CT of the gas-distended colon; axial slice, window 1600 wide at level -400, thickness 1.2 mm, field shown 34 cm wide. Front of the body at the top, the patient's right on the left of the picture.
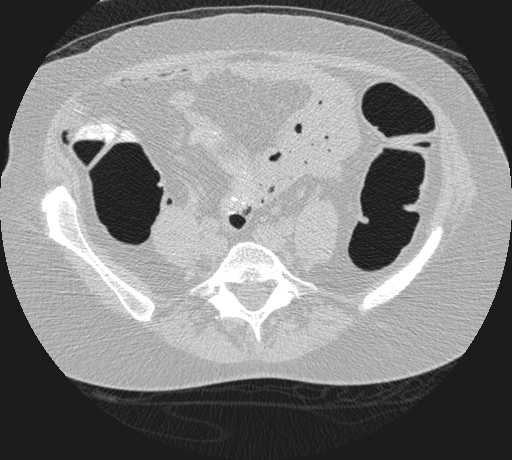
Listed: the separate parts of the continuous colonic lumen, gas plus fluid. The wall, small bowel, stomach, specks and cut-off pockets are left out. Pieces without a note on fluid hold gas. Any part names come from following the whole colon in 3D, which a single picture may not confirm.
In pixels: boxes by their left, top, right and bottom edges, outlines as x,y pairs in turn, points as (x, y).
Position: prone (lying on the front), as the fluid layers on the front side.
The slice lies about 1 cm below the iliac crests. Colon lumen: 3 pieces.
Cecum, on the patient's right, at outline (101,123,114,126,119,133,133,133,158,173,155,185,162,190,159,208,147,238,138,243,112,235,95,205,90,171,116,143,104,140,86,164,74,148,73,139,79,129): 4.2 cm wide, about 15% fluid, tagged (320 HU), up to 14 mm deep, fluid at (l=73, t=123, r=138, b=144). Descending colon, on the patient's left, at (l=349, t=149, r=424, b=269): 3.4 cm wide. Junction of the sigmoid and descending colon, on the patient's left, at (l=362, t=83, r=433, b=136): 2.9 cm wide.